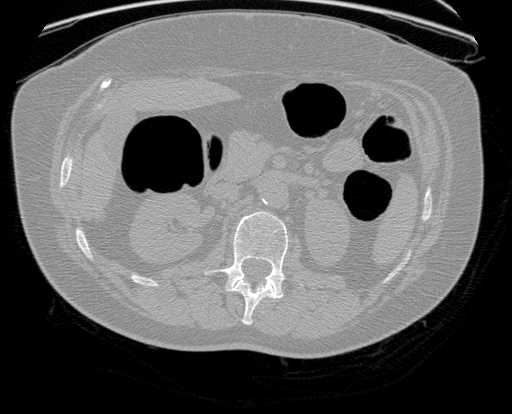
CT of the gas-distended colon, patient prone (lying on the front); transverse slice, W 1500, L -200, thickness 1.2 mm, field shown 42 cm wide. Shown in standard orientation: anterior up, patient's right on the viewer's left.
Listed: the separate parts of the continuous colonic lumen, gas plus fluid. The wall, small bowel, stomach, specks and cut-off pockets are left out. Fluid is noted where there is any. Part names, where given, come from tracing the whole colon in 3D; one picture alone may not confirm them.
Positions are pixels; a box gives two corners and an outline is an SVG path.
Level: about 8 cm above the top of the iliac crests. Colon lumen: 5 pieces.
| Part | Side | Place | Width |
| --- | --- | --- | --- |
| ascending colon near the right colic (hepatic) flexure | on the patient's right | x1=122 y1=116 x2=202 y2=192 | 6.0 cm |
| right colic (hepatic) flexure | on the patient's right | x1=209 y1=137 x2=221 y2=168 | 1.0 cm |
| transverse colon | on the patient's left | x1=283 y1=84 x2=345 y2=136 | 4.2 cm |
| descending colon | on the patient's left | x1=344 y1=171 x2=391 y2=220 | 3.5 cm |
| transverse colon | on the patient's left | x1=363 y1=116 x2=409 y2=161 | 3.0 cm |